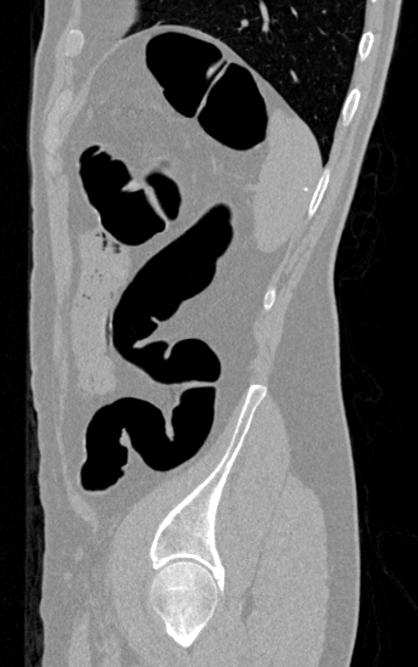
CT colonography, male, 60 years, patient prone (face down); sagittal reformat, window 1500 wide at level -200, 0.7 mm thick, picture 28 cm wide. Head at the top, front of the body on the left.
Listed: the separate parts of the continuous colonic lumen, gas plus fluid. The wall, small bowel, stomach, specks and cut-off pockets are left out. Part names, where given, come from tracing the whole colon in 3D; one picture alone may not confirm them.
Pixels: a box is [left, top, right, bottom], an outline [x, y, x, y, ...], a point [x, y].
The plane lies 9 cm left of the midline. The open lumen of the colon shows in 6 places.
| Part | Place | Width | Content |
| --- | --- | --- | --- |
| transverse colon | outline [94, 146, 98, 148, 92, 157, 103, 152, 112, 162, 119, 160, 125, 166, 130, 179, 120, 191, 142, 190, 149, 206, 162, 220, 162, 230, 143, 242, 128, 244, 106, 229, 101, 214, 90, 201, 80, 173, 82, 154] | 3.1 cm | gas-filled, no fluid |
| sigmoid colon near the descending colon | outline [196, 388, 213, 388, 214, 396, 208, 433, 192, 456, 174, 467, 154, 469, 144, 461, 127, 429, 122, 427, 118, 437, 119, 444, 126, 448, 126, 462, 120, 467, 122, 474, 104, 489, 85, 489, 81, 471, 88, 458, 87, 430, 99, 409, 126, 397, 148, 402, 159, 409, 164, 433, 171, 442, 175, 435, 174, 408, 180, 404, 183, 392] | 2.6 cm | filled with gas |
| descending colon | outline [218, 205, 228, 210, 231, 236, 215, 259, 208, 285, 181, 300, 166, 319, 151, 315, 149, 319, 156, 327, 131, 346, 142, 349, 162, 341, 167, 345, 162, 355, 165, 361, 179, 341, 200, 340, 217, 358, 219, 373, 214, 380, 161, 382, 120, 353, 110, 323, 125, 290, 147, 262] | 3.7 cm | filled with gas |
| splenic flexure | outline [165, 33, 188, 35, 216, 47, 221, 56, 207, 67, 207, 80, 224, 62, 191, 117, 177, 111, 168, 101, 164, 87, 147, 65, 149, 41] | 3.6 cm | gas-filled, no fluid |
| transverse colon | outline [153, 174, 159, 174, 167, 177, 177, 188, 179, 203, 177, 213, 174, 218, 169, 218, 161, 206, 154, 187, 147, 180, 147, 177] | 1.4 cm | gas only |
| descending colon | [198, 63, 266, 148] | 4.0 cm | no fluid |